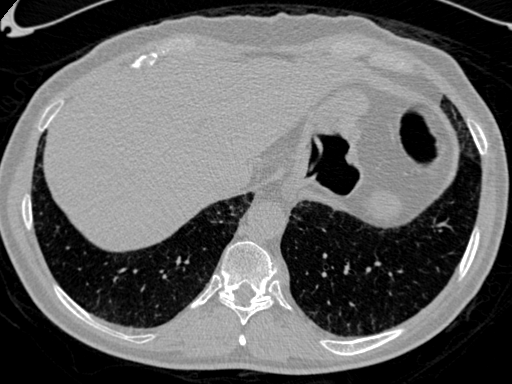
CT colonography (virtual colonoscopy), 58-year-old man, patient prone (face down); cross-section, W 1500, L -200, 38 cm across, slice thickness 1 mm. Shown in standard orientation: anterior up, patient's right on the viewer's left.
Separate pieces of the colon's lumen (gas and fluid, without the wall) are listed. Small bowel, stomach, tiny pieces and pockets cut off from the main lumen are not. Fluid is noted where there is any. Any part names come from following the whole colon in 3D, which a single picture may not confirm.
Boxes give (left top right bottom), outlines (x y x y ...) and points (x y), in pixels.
The slice lies about 19 cm above the iliac crests. One piece of colon lumen.
1. Splenic flexure, on the patient's left: (400 113 435 161); 2.1 cm wide.